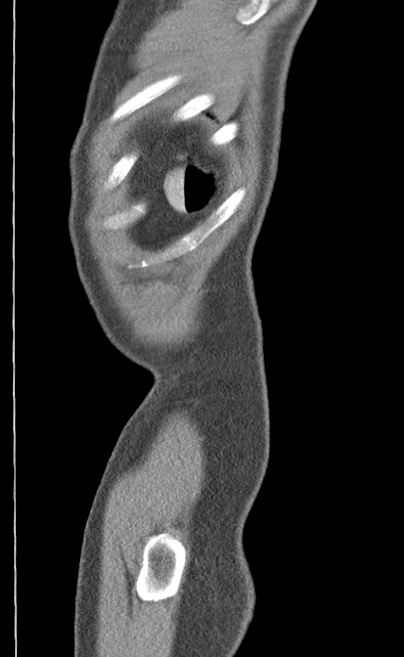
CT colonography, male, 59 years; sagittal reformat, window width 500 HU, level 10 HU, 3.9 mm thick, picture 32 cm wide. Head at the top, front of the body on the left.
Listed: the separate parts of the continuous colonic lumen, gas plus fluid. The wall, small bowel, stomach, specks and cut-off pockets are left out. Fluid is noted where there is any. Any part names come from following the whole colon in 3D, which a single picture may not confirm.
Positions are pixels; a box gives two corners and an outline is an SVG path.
Patient prone: fluid settles along the anterior wall.
The plane lies 14 cm left of the midline. Colon lumen: one piece.
1. Colonic loop: x1=165 y1=166 x2=206 y2=211; 3.0 cm wide; 55% of it is fluid, near 130 HU, up to 18 mm deep, fluid at x1=165 y1=166 x2=187 y2=211.